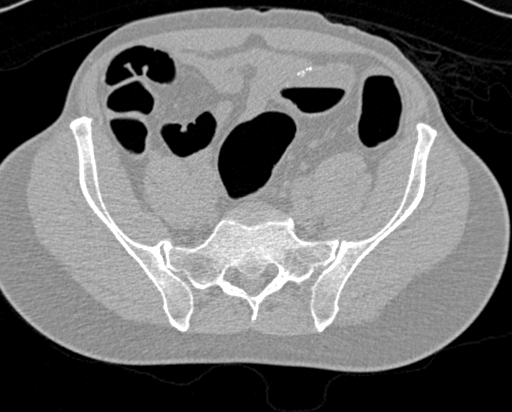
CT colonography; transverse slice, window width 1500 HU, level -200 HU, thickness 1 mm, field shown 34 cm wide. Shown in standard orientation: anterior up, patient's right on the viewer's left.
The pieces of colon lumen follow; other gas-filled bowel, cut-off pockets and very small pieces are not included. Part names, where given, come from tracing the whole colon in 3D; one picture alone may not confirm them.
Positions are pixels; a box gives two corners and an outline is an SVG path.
The fluid lies against the anterior wall of the bowel, so the patient is prone.
Level: about 5 cm below the iliac crests. The open lumen of the colon shows in 3 places.
1. Sigmoid colon near the rectum, near the midline: outline M268 112L288 116L295 127L293 137L272 165L265 182L253 191L233 197L219 170L221 148L237 126Z; 3.6 cm wide; gas-filled, no fluid.
2. Sigmoid colon, on the patient's left: x1=282 y1=65 x2=346 y2=112; 2.9 cm wide; fluid fills about 50%, not tagged, about 40 HU, up to 17 mm deep, fluid at x1=283 y1=65 x2=346 y2=89.
3. Sigmoid colon near the descending colon, on the patient's left: x1=359 y1=69 x2=400 y2=146; 2.5 cm wide; 5% of it is fluid, untagged (40 HU), up to 6 mm deep, fluid at x1=367 y1=69 x2=389 y2=77.